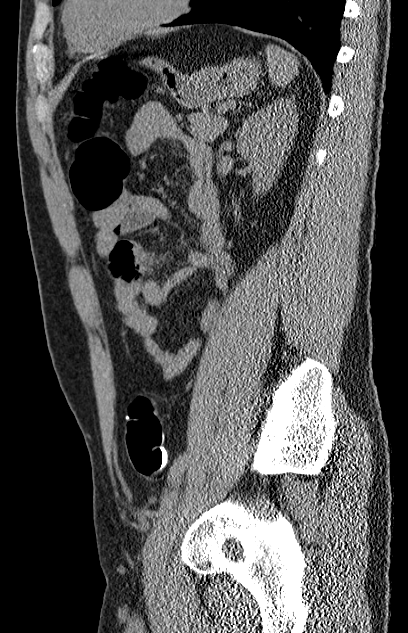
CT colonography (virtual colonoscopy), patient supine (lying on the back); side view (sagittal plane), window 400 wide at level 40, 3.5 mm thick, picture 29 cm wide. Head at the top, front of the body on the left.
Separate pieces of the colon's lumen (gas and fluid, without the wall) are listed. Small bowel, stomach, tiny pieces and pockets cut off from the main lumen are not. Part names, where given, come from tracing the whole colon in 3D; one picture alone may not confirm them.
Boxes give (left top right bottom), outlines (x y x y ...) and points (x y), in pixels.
The plane lies 6 cm left of the midline. The open lumen of the colon shows in 4 places.
1. Transverse colon: (70 139 128 208); 3.2 cm wide; gas-filled, no fluid.
2. Transverse colon near the left colic (splenic) flexure: (72 121 91 138); 1.2 cm wide; filled with gas.
3. Left colic (splenic) flexure running into the transverse colon: outline (106 61 115 61 125 74 135 76 141 83 140 88 136 95 125 96 118 91 112 97 104 97 93 115 82 113 78 108 78 97 88 93 86 89 88 83 98 79 98 75 103 72 102 66); 1.8 cm wide; gas only.
4. Sigmoid colon: outline (142 400 149 405 151 415 156 420 160 431 159 443 151 445 148 450 153 453 163 449 166 453 164 466 147 473 139 470 135 465 127 441 127 436 132 432 128 428 129 422 135 424 144 419 142 416 131 416 130 408 132 404); 1.9 cm wide; about 5% fluid, contrast-tagged, about 1470 HU, up to 6 mm deep, fluid at (159 449 166 467).